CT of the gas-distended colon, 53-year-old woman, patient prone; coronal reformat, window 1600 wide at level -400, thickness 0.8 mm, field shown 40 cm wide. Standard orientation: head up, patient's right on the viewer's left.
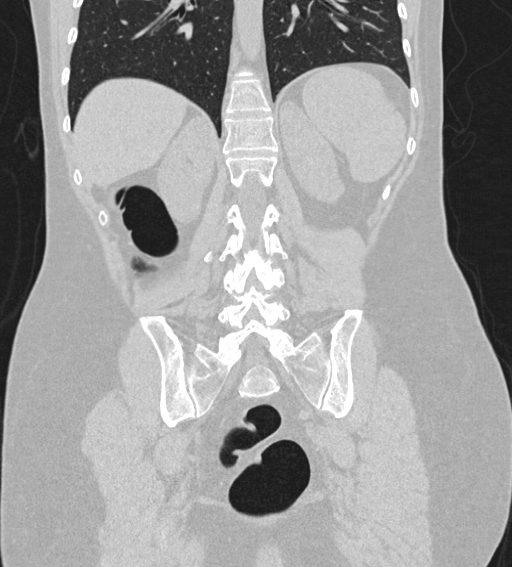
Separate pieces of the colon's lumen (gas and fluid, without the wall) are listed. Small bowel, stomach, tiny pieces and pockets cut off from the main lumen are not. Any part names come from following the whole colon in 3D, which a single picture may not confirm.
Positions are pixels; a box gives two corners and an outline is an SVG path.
Colon lumen: 3 pieces.
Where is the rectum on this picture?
Near the midline, x1=229 y1=440 x2=309 y2=514, 3.9 cm wide, gas only.
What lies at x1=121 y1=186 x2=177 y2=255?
Hepatic flexure running into the ascending colon, 3.4 cm wide, no fluid.
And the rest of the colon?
Sigmoid colon near the rectum, near the midline, outline M261 405L271 406L277 411L280 418L279 425L274 431L251 446L234 448L230 452L236 456L234 463L224 464L221 460V452L226 446L225 441L229 439L228 436L237 429L255 433L257 430L256 426L246 420V417L250 409Z, 2.0 cm wide, no fluid.